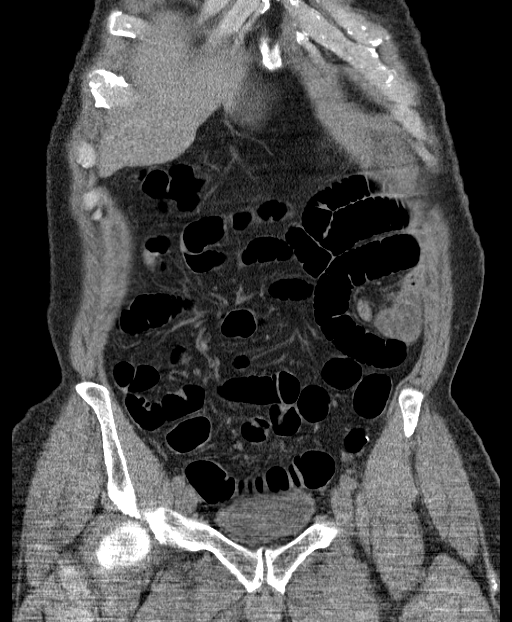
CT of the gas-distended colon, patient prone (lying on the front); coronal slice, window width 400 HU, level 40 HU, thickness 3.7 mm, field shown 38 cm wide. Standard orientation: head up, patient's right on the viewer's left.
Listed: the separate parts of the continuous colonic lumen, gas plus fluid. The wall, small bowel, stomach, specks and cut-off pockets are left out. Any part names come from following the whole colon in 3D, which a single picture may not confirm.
Pixels: a box is [left, top, right, bottom], an outline [x, y, x, y, ...], a point [x, y].
The open lumen of the colon shows in 8 places.
| Part | Side | Place | Width | Content |
| --- | --- | --- | --- | --- |
| transverse colon | on the patient's right | [144, 171, 166, 194] | 1.4 cm | gas-filled, no fluid |
| sigmoid colon | on the patient's right | [168, 418, 208, 450] | 1.9 cm | gas-filled, no fluid |
| transverse colon | on the patient's right | [171, 166, 193, 204] | 1.2 cm | no fluid |
| sigmoid colon | on the patient's right | outline [196, 462, 208, 462, 223, 472, 221, 484, 224, 487, 231, 480, 233, 482, 232, 492, 212, 501, 206, 499, 190, 481, 187, 474, 188, 467, 194, 465] | 2.1 cm | no fluid |
| sigmoid colon | near the midline | [267, 468, 286, 487] | 1.2 cm | gas-filled, no fluid |
| sigmoid colon | on the patient's left | [302, 452, 333, 486] | 2.1 cm | gas only |
| sigmoid colon | on the patient's left | [347, 431, 364, 450] | 0.9 cm | gas only |
| sigmoid-descending junction | on the patient's left | [355, 375, 389, 415] | 2.2 cm | gas-filled, no fluid |